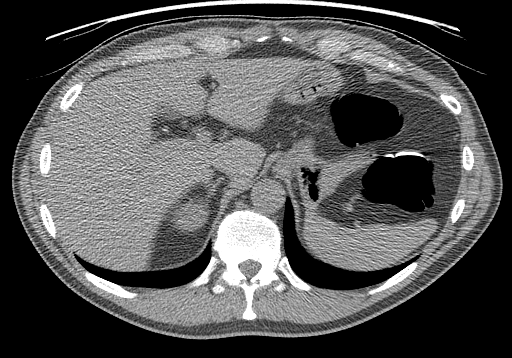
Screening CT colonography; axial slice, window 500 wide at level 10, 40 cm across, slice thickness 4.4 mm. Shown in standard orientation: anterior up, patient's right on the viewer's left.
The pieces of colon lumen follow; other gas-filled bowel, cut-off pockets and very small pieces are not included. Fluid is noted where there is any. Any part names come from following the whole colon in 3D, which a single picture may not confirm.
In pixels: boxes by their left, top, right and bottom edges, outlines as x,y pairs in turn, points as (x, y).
Patient prone: fluid settles along the anterior wall.
Level: about 19 cm above the top of the iliac crests. Colon lumen: 2 pieces.
| Part | Side | Place | Width | Content |
| --- | --- | --- | --- | --- |
| transverse colon | on the patient's left | (l=333, t=95, r=401, b=145) | 3.4 cm | gas |
| splenic flexure | on the patient's left | (l=363, t=151, r=432, b=209) | 4.0 cm | 5% of it is fluid, contrast-tagged, about 390 HU, up to 7 mm deep, fluid at (l=386, t=151, r=422, b=159) |